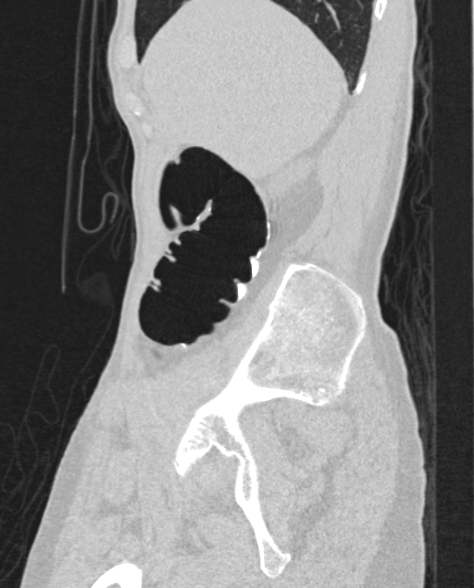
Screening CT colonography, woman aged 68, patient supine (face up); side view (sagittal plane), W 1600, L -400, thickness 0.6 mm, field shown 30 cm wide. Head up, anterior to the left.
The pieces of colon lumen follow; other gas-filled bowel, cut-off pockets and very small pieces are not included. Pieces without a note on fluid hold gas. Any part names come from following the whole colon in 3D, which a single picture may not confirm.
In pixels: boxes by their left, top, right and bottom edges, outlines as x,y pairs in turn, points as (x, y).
The plane lies 8 cm right of the midline. Colon lumen: one piece.
| Part | Place | Width | Content |
| --- | --- | --- | --- |
| right colic (hepatic) flexure running into the ascending colon | outline (190,147,218,156,251,184,264,211,264,244,248,256,249,280,232,279,244,288,240,299,219,298,228,309,224,318,191,342,163,344,141,326,142,297,148,287,160,291,155,269,162,257,176,262,170,243,181,245,180,234,199,231,212,214,210,198,189,224,172,204,174,226,163,219,165,169,179,164) | 3.9 cm | a little fluid, tagged bright, near 1400 HU, up to 6 mm deep, fluid at (l=235, t=284, r=244, b=299) |